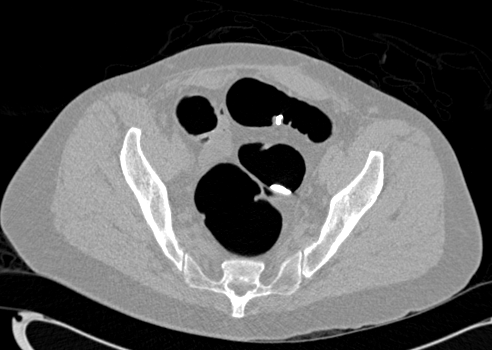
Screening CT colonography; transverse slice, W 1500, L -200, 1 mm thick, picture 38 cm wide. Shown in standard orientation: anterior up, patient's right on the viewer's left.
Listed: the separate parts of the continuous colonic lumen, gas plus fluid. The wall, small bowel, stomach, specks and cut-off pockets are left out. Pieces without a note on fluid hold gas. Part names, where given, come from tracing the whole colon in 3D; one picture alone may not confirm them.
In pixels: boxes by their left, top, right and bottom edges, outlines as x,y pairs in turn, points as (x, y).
Position: supine (lying on the back), as the fluid layers on the posterior side.
Height: about 9 cm below the iliac crests. The open lumen of the colon shows in 4 places.
1. Cecum, on the patient's right: (l=177, t=96, r=216, b=134); 2.6 cm wide.
2. Upper rectum or lowest sigmoid colon, near the midline: (l=195, t=164, r=281, b=255); 4.4 cm wide.
3. Sigmoid colon, near the midline: outline (244,78,270,85,288,97,318,109,330,122,329,135,322,141,314,141,306,132,293,127,291,120,284,123,281,112,271,117,270,125,238,122,231,115,226,99,230,88); 3.6 cm wide; gas-filled; some tagged residue lies along the wall.
4. Sigmoid colon, on the patient's left: (l=238, t=143, r=304, b=193); 3.5 cm wide; about 5% fluid, tagged bright, near 1550 HU, up to 9 mm deep, fluid at (l=270, t=182, r=290, b=193).
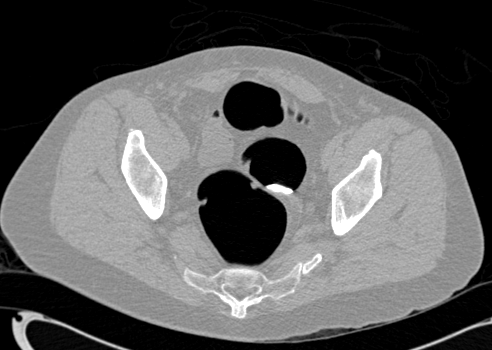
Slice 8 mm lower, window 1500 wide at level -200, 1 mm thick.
The open lumen of the colon shows in 3 places.
1. Upper rectum or lowest sigmoid colon, across the midline: (l=198, t=171, r=285, b=264); 5.7 cm wide.
2. Sigmoid colon, near the midline: (l=223, t=82, r=282, b=129); 3.6 cm wide.
3. Sigmoid colon, on the patient's left: (l=243, t=138, r=305, b=193); 3.9 cm wide; 10% of it is fluid, contrast-tagged, about 1060 HU, up to 9 mm deep, fluid at (l=266, t=182, r=292, b=193).
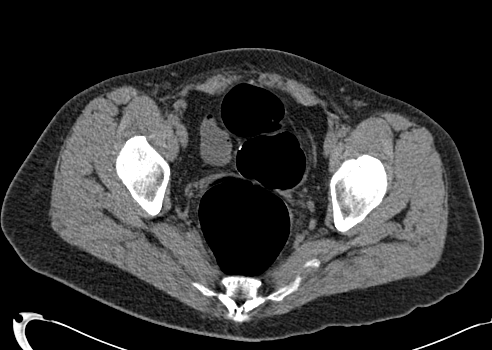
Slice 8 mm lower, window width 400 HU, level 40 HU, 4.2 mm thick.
Colon lumen: 3 pieces.
1. Rectum near the sigmoid colon, across the midline: (l=200, t=180, r=288, b=272); 6.2 cm wide.
2. Sigmoid colon, near the midline: (l=222, t=85, r=282, b=134); 3.7 cm wide.
3. Sigmoid colon, near the midline: (l=237, t=134, r=304, b=187); 3.8 cm wide.